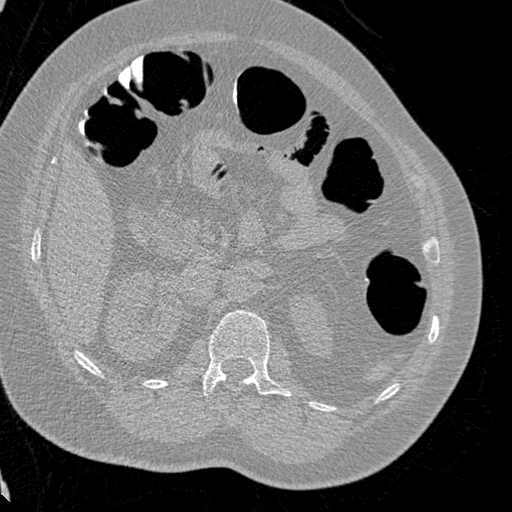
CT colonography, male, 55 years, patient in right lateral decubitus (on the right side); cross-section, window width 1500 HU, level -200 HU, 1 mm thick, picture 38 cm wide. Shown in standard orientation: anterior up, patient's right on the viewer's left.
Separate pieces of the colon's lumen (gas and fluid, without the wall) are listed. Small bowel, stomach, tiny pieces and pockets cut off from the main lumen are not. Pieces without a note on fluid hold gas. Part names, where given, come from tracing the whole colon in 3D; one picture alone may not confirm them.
In pixels: boxes by their left, top, right and bottom edges, outlines as x,y pairs in turn, points as (x, y).
Height: about 12 cm above the top of the iliac crests. The open lumen of the colon shows in 7 places.
Right colic (hepatic) flexure running into the ascending colon, on the patient's right, at outline (115,81,137,102,139,109,134,109,134,115,138,119,145,117,156,125,152,142,123,166,106,162,102,156,103,145,90,140,85,133,85,123,90,118,88,110,102,96,109,104,123,104,119,98,108,93,108,87): 3.4 cm wide. Right colic (hepatic) flexure, on the patient's right, at (l=119, t=68, r=129, b=87): 0.8 cm wide, filled with fluid, tagged (1070 HU). Right colic (hepatic) flexure, on the patient's right, at (l=130, t=51, r=205, b=115): 3.6 cm wide. Transverse colon running into the right colic (hepatic) flexure, on the patient's right, at (l=131, t=57, r=142, b=81): 0.7 cm wide, filled with fluid, tagged bright, near 1300 HU. Transverse colon, near the midline, at (l=233, t=67, r=305, b=134): 4.5 cm wide, a little fluid, tagged bright, near 1120 HU, up to 4 mm deep, fluid at (l=233, t=88, r=237, b=100). Transverse colon near the left colic (splenic) flexure, on the patient's left, at (l=322, t=138, r=383, b=212): 3.9 cm wide. Descending colon running into the left colic (splenic) flexure, on the patient's left, at (l=366, t=251, r=426, b=334): 4.0 cm wide.